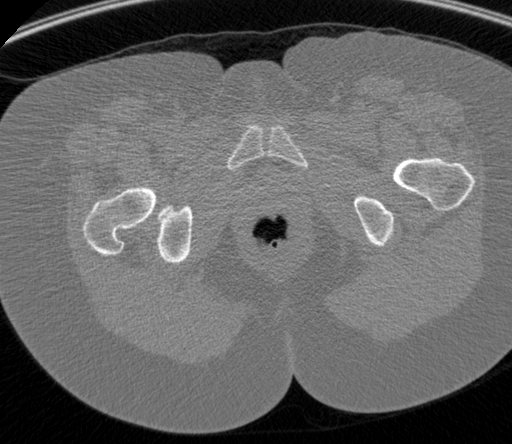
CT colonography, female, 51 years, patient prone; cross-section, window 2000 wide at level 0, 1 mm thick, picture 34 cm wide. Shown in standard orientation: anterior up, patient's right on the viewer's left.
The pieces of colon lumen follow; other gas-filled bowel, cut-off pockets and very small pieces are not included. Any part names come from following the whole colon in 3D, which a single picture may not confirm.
Boxes give (left top right bottom), outlines (x y x y ...) and points (x y), in pixels.
The slice lies about 15 cm below the top of the iliac crests. The open lumen of the colon shows in one place.
1. Rectum, near the midline: outline (279 217 284 221 282 225 284 227 278 228 277 230 284 230 283 235 279 235 277 237 272 238 268 242 269 241 266 240 267 238 265 236 263 237 267 235 265 234 268 231 267 230 265 230 261 235 256 234 255 236 254 231 258 228 256 226 262 220 263 222 264 219 267 219 276 224 278 222 277 218); 0.8 cm wide; filled with gas.